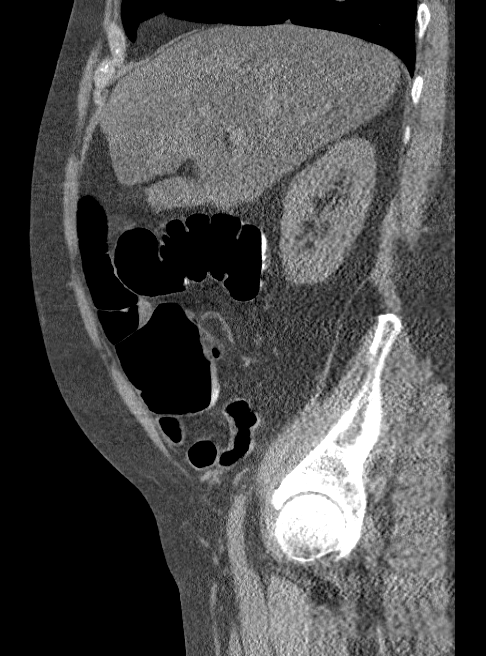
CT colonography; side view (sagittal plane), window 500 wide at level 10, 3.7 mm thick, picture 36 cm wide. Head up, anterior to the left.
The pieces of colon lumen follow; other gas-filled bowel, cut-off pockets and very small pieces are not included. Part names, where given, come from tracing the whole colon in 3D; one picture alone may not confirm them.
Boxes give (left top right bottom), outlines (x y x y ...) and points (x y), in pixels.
Position: supine (lying on the back), as the fluid layers on the back side.
The plane lies 8 cm right of the midline. Colon lumen: 2 pieces.
1. Colon: (116 215 266 299); 3.3 cm wide; under 5% fluid, tagged bright, near 280 HU, up to 7 mm deep, fluid at (258 230 266 271).
2. Colon: outline (165 304 178 306 192 324 202 359 208 364 208 376 218 383 216 399 203 407 181 412 152 410 143 396 143 388 134 384 121 361 117 347 143 329 156 309); 5.4 cm wide; under 5% fluid, near 130 HU, up to 7 mm deep, fluid at (209 377 218 402).